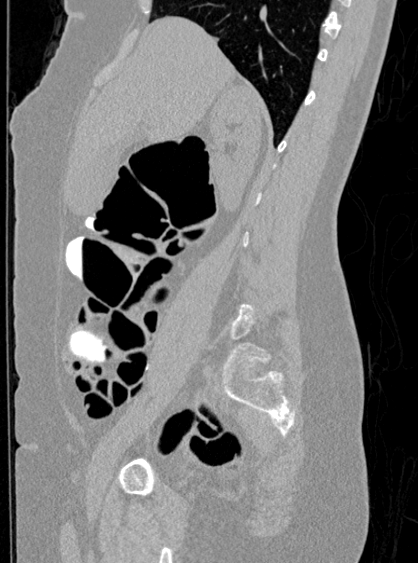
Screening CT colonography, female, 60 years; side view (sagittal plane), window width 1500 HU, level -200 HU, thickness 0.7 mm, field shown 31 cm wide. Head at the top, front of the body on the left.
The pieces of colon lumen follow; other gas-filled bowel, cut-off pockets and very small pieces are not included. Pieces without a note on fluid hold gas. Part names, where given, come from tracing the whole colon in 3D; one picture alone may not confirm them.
Pixels: a box is [left, top, right, bottom], an outline [x, y, x, y, ...], a point [x, y].
Position: prone, as the fluid layers on the front side.
The plane lies 4 cm right of the midline. Colon lumen: 6 pieces.
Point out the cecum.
[70, 346, 109, 360], 1.0 cm wide, fluid-filled, almost no gas, tagged (760 HU); outline [115, 311, 122, 314, 141, 330, 143, 335, 142, 345, 136, 345, 124, 350, 115, 342, 109, 331, 109, 324], 1.9 cm wide.
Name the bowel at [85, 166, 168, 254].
Transverse colon near the hepatic flexure, 3.6 cm wide, 5% of it is fluid, contrast-tagged, about 720 HU, up to 9 mm deep, fluid at [85, 214, 96, 230].
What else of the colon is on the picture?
Transverse colon, outline [78, 237, 106, 246, 123, 263, 131, 276, 128, 289, 116, 305, 112, 306, 97, 297, 84, 280, 69, 269, 66, 248], 3.1 cm wide, 20% of it is fluid, contrast-tagged, about 820 HU, up to 13 mm deep, fluid at [66, 237, 83, 279].
Hepatic flexure running into the ascending colon, outline [191, 136, 199, 138, 207, 152, 207, 183, 212, 184, 215, 210, 208, 217, 178, 228, 171, 221, 167, 203, 139, 181, 129, 160, 142, 149, 167, 141, 179, 145], 4.4 cm wide.
Ascending colon, [184, 230, 201, 238], 0.6 cm wide.